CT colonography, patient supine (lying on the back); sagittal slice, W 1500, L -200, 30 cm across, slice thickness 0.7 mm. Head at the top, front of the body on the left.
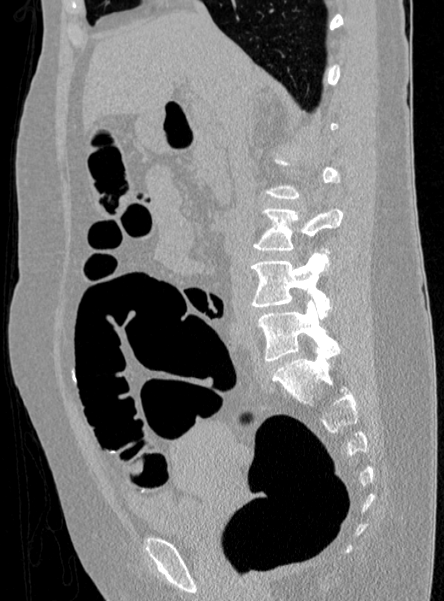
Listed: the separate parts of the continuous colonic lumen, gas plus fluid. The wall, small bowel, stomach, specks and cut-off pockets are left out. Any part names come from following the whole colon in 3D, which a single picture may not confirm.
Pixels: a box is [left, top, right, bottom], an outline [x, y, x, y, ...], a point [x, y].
The plane lies 2 cm right of the midline. 5 separate pieces of colon lumen.
1. Sigmoid colon: outline [135, 272, 170, 284, 178, 291, 185, 304, 180, 321, 195, 316, 215, 332, 227, 350, 235, 381, 232, 387, 222, 390, 213, 387, 211, 376, 184, 376, 148, 368, 135, 356, 125, 329, 136, 311, 129, 310, 120, 325, 107, 313, 104, 317, 118, 337, 125, 363, 114, 376, 123, 377, 128, 387, 117, 398, 131, 397, 135, 409, 132, 418, 142, 423, 142, 446, 125, 459, 121, 453, 137, 442, 129, 441, 116, 449, 102, 447, 95, 426, 85, 415, 76, 376, 75, 328, 79, 305, 90, 287]; 3.8 cm wide; gas-filled; some tagged residue lies along the wall.
2. Transverse colon near the hepatic flexure: outline [100, 134, 108, 135, 112, 141, 110, 145, 119, 152, 124, 169, 122, 175, 126, 182, 119, 188, 127, 188, 118, 196, 117, 206, 112, 213, 100, 203, 100, 200, 107, 196, 106, 201, 111, 204, 112, 195, 104, 191, 101, 193, 95, 186, 97, 181, 93, 177, 88, 163, 90, 155, 104, 146, 92, 144, 95, 137]; 2.1 cm wide; gas-filled, no fluid.
3. Sigmoid colon: [132, 454, 167, 487]; 1.5 cm wide; gas only.
4. Sigmoid colon: [141, 379, 221, 439]; 3.5 cm wide; gas only.
5. Rectum near the sigmoid colon: [223, 416, 348, 571]; 5.2 cm wide; filled with gas.